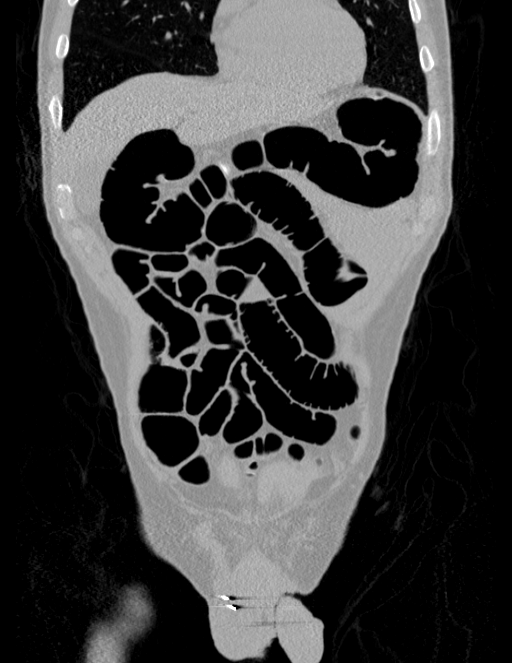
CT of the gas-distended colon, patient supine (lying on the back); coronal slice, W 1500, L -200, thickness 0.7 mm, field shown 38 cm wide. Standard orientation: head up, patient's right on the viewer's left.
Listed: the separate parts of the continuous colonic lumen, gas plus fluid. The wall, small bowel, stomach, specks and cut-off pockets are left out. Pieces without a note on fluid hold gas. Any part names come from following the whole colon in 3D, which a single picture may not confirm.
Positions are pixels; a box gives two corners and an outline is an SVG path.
12 separate pieces of colon lumen.
Transverse colon running into the right colic (hepatic) flexure, on the patient's right, at x1=100 y1=130 x2=203 y2=250: 3.4 cm wide. Cecum, on the patient's right, at x1=139 y1=363 x2=186 y2=412: 3.2 cm wide. Sigmoid colon, on the patient's right, at x1=142 y1=416 x2=198 y2=465: 3.3 cm wide. Cecum, on the patient's right, at x1=151 y1=327 x2=164 y2=352: 0.8 cm wide. Sigmoid colon, on the patient's right, at x1=179 y1=457 x2=208 y2=483: 1.6 cm wide. Transverse colon, on the patient's right, at outline M197 179L201 183L207 195L210 198V201L204 207L193 196L190 189V186Z: 1.0 cm wide. Transverse colon, on the patient's right, at x1=201 y1=166 x2=225 y2=198: 1.4 cm wide, gas-filled; some tagged residue lies along the wall. Transverse colon, near the midline, at x1=233 y1=141 x2=262 y2=169: 1.8 cm wide. Sigmoid colon, near the midline, at x1=235 y1=441 x2=252 y2=457: 0.9 cm wide. Sigmoid colon, near the midline, at x1=256 y1=434 x2=281 y2=452: 1.1 cm wide. Transverse colon, on the patient's left, at outline M361 98L375 102L388 98L403 104L420 122L414 156L417 177L408 195L371 207L324 190L307 176L308 161L299 170L293 167L292 160L285 167H277L268 160L266 134L286 127L308 128L324 135L328 142L350 145L369 175L366 153L377 150L390 157L397 151L385 148L384 138L376 144H364L344 136L337 111L349 100Z: 3.6 cm wide. Sigmoid colon, on the patient's left, at x1=289 y1=445 x2=303 y2=459: 0.8 cm wide.